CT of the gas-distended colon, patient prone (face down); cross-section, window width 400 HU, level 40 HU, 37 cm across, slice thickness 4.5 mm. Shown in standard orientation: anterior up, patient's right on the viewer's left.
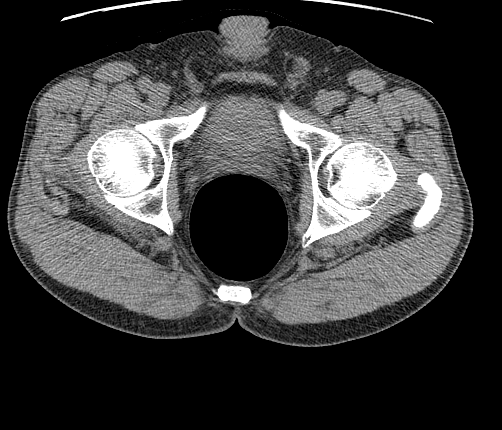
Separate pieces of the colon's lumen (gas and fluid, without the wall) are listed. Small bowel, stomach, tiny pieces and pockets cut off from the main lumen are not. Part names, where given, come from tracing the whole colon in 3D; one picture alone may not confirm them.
Boxes give (left top right bottom), outlines (x y x y ...) and points (x y), in pixels.
The slice lies about 15 cm below the iliac crests. Colon lumen: one piece.
Rectum, across the midline, at (190 176 286 279): 7.1 cm wide, no fluid.
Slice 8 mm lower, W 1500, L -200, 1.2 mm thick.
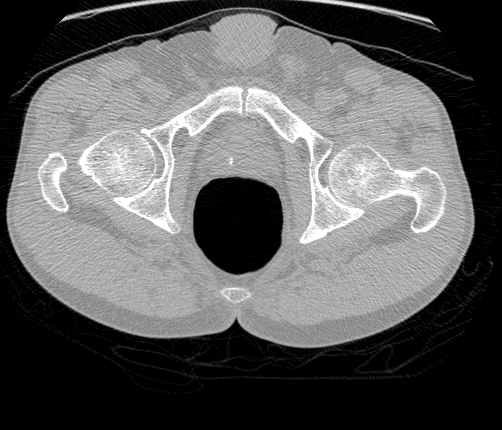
One piece of colon lumen.
Rectum, across the midline, at (194 177 282 273): 6.5 cm wide, gas-filled, no fluid.
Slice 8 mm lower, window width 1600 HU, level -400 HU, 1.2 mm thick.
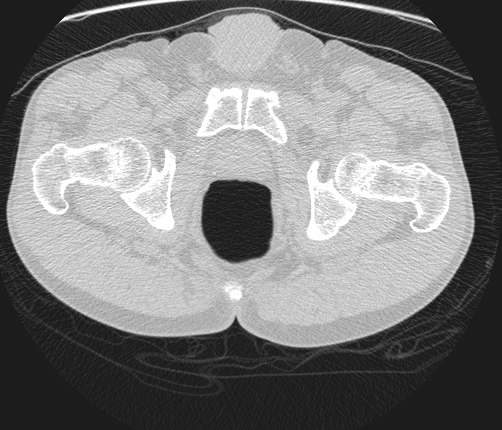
One piece of colon lumen.
Rectum, near the midline, at (202 180 271 261): 5.0 cm wide, gas only.